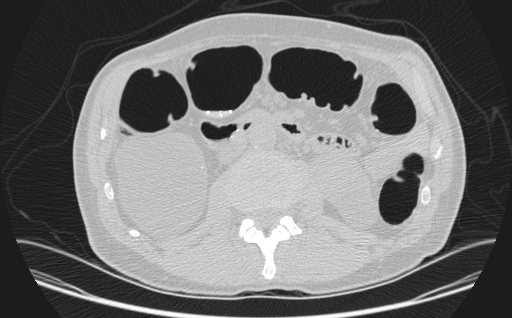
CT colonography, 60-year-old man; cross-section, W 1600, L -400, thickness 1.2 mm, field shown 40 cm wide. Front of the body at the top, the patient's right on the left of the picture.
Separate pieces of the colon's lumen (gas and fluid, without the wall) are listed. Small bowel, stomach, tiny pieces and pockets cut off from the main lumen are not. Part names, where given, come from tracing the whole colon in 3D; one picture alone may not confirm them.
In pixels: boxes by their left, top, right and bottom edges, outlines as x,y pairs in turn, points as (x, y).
Position: supine (lying on the back), as the fluid layers on the back side.
Level: about 7 cm above the top of the iliac crests. 5 separate pieces of colon lumen.
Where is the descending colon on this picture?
On the patient's left, outline (413,154,418,155,422,161,421,172,413,172,419,180,415,205,402,221,390,223,383,218,380,211,381,191,389,179,398,183,405,180,397,174,405,169,404,160), 2.8 cm wide, gas only.
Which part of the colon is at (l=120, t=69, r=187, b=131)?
Ascending colon, 3.9 cm wide, filled with gas.
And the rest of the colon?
Transverse colon, on the patient's right, (l=187, t=46, r=261, b=116), 4.7 cm wide, fluid fills about 5%, near 180 HU, up to 6 mm deep, fluid at (l=204, t=109, r=232, b=116).
Transverse colon, on the patient's left, (l=269, t=48, r=361, b=110), 3.7 cm wide, filled with gas.
Transverse colon, on the patient's left, (l=372, t=84, r=415, b=133), 2.9 cm wide, gas-filled, no fluid.